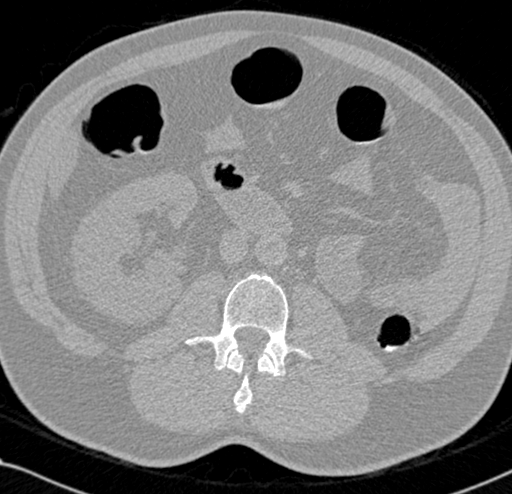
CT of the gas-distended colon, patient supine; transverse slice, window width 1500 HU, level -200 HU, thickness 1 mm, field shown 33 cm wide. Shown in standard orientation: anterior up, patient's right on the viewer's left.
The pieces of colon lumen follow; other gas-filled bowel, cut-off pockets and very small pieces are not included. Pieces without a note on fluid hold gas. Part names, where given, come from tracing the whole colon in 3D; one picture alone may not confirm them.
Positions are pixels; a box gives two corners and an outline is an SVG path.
Height: about 6 cm above the top of the iliac crests. Colon lumen: 4 pieces.
Ascending colon near the right colic (hepatic) flexure, on the patient's right, at x1=83 y1=85 x2=162 y2=152: 3.1 cm wide. Transverse colon, near the midline, at x1=232 y1=48 x2=301 y2=108: 3.3 cm wide, 5% of it is fluid, up to 5 mm deep, fluid at x1=256 y1=101 x2=282 y2=108. Transverse colon, on the patient's left, at x1=337 y1=86 x2=384 y2=144: 2.9 cm wide, a little fluid, tagged (220 HU), up to 4 mm deep, fluid at x1=361 y1=138 x2=376 y2=144. Descending colon, on the patient's left, at x1=378 y1=315 x2=409 y2=346: 1.7 cm wide.
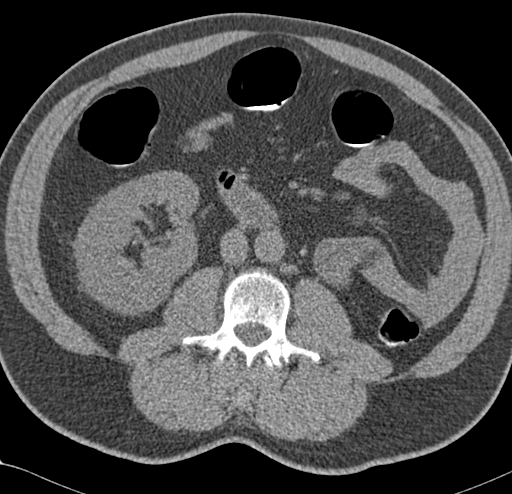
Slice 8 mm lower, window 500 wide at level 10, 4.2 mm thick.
4 separate pieces of colon lumen.
Ascending colon, on the patient's right, at x1=84 y1=89 x2=156 y2=162: 3.5 cm wide. Transverse colon, near the midline, at x1=229 y1=49 x2=294 y2=110: 3.0 cm wide, 5% of it is fluid, tagged bright, near 580 HU, up to 6 mm deep, fluid at x1=245 y1=102 x2=277 y2=110. Transverse colon, on the patient's left, at x1=333 y1=95 x2=391 y2=146: 2.5 cm wide, a trace of fluid. Descending colon, on the patient's left, at outline M393 311L395 312L390 317L392 319L401 318L405 320L406 327L408 329H411L413 325L416 326L417 330L414 335L408 336L407 339L405 337L396 338L392 335L388 328L387 321L390 314Z: 1.1 cm wide.
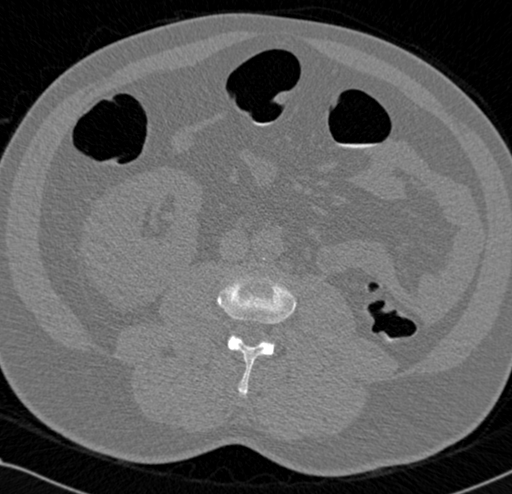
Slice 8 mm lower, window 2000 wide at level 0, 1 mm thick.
Colon lumen: 4 pieces.
Ascending colon, on the patient's right, at x1=73 y1=94 x2=146 y2=162: 3.4 cm wide. Transverse colon, near the midline, at outline M271 50H282L293 55L298 62L299 75L290 88L278 91L269 100L280 106L279 114L273 119L258 121L250 110L239 106L236 94L227 89V82L241 65Z: 2.9 cm wide, gas, with bright residue at its wall. Transverse colon, on the patient's left, at x1=329 y1=90 x2=390 y2=147: 3.4 cm wide, fluid fills about 5%, tagged bright, near 550 HU, up to 4 mm deep, fluid at x1=338 y1=142 x2=377 y2=147. Descending colon, on the patient's left, at outline M378 301L383 302L382 306L378 310L379 313L389 314L394 311L396 316L412 322L415 329L409 335L398 336H390L383 329L374 331L373 326L375 324V318L369 306Z: 1.3 cm wide.